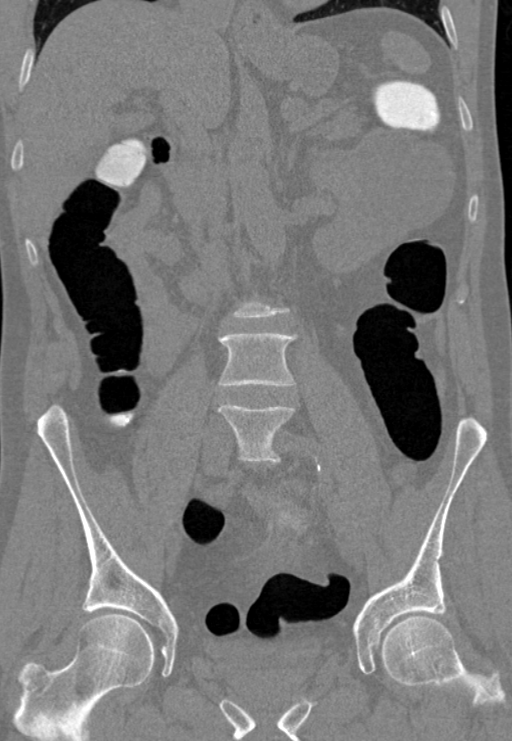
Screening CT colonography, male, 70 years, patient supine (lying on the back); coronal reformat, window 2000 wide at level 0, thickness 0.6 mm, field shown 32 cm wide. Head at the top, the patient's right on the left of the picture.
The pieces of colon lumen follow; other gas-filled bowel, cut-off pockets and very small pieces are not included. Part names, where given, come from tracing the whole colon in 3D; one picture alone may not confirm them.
In pixels: boxes by their left, top, right and bottom edges, outlines as x,y pairs in turn, points as (x, y).
9 separate pieces of colon lumen.
1. Colon, on the patient's right: outline (126,139,140,141,145,161,131,185,107,186,118,198,102,230,103,239,97,244,110,249,126,267,134,290,133,303,139,313,141,339,134,368,104,371,91,344,103,333,88,330,90,320,83,319,74,305,53,264,49,245,55,221,66,212,66,200,88,180,108,185,93,168,106,149); 3.9 cm wide; fluid fills about 15%, contrast-tagged, about 600 HU, fluid at (l=93, t=140, r=145, b=186).
2. Colon, on the patient's right: (l=100, t=376, r=138, b=411); 2.1 cm wide; no fluid.
3. Colon, on the patient's right: (l=108, t=412, r=133, b=427); 0.8 cm wide; fluid-filled, almost no gas, tagged bright, near 740 HU.
4. Colon, on the patient's right: (l=183, t=500, r=223, b=542); 2.2 cm wide; no fluid.
5. Colon, near the midline: (l=206, t=604, r=238, b=635); 1.8 cm wide; no fluid.
6. Colon, near the midline: outline (279,574,292,575,324,588,330,585,332,575,345,578,349,586,346,603,326,618,289,621,279,615,278,630,273,635,258,635,247,626,250,607,268,580); 2.6 cm wide; gas only.
7. Colon, on the patient's left: outline (384,304,411,316,414,326,405,329,417,343,413,356,423,362,434,384,440,432,425,459,408,456,393,441,355,352,354,335,360,316); 3.8 cm wide; no fluid.
8. Colon, on the patient's left: (l=372, t=80, r=440, b=133); 3.1 cm wide; filled with fluid, tagged bright, near 790 HU.
9. Colon, on the patient's left: (l=385, t=241, r=445, b=311); 3.4 cm wide; filled with gas.